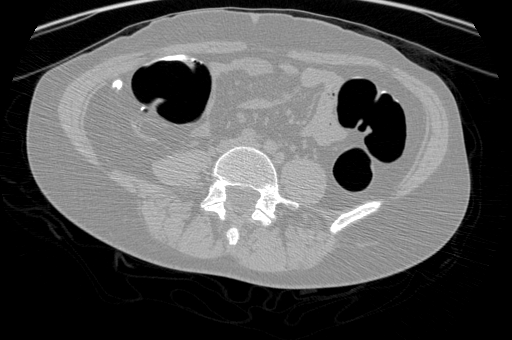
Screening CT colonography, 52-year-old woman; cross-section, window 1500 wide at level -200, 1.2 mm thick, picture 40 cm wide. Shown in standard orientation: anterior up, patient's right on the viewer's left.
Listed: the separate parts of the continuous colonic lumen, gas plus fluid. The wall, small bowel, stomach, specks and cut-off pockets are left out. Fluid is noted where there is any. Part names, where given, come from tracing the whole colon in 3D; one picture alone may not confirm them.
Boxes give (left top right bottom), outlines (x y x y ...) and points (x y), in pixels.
Position: prone (lying on the front), as the fluid layers on the anterior side.
Level: at the iliac crests. 3 separate pieces of colon lumen.
Cecum near the ascending colon, on the patient's right, at (132 55 210 123): 3.4 cm wide, 5% of it is fluid, tagged (840 HU), up to 8 mm deep, fluid at (159 55 193 64). Junction of the sigmoid and descending colon, on the patient's left, at (333 149 371 190): 2.8 cm wide. Transverse colon, on the patient's left, at outline (356 79 367 80 374 85 375 103 383 94 387 94 402 110 404 144 399 156 391 161 380 160 370 152 365 138 373 130 369 124 363 130 358 129 363 123 362 118 353 127 344 126 339 121 339 92 346 82): 2.8 cm wide.